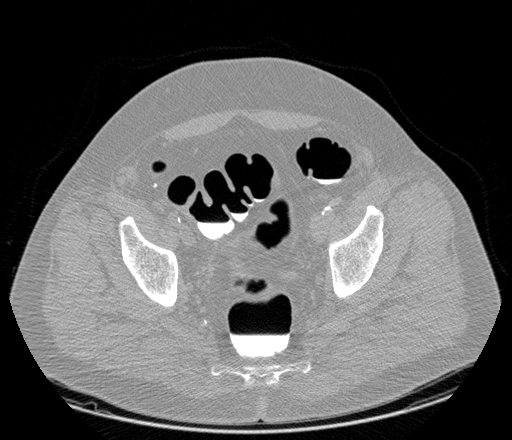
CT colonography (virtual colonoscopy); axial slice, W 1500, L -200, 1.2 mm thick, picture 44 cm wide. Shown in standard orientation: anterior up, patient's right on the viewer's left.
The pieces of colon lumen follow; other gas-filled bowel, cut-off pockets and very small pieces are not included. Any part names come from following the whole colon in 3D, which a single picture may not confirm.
Boxes give (left top right bottom), outlines (x y x y ...) and points (x y), in pixels.
Patient supine: fluid settles along the posterior wall.
Level: about 12 cm below the iliac crests. The open lumen of the colon shows in 7 places.
1. Colonic loop, on the patient's right: (154 162 164 170); 0.7 cm wide; no fluid.
2. Colonic loop, on the patient's right: (168 176 194 203); 1.8 cm wide; filled with gas.
3. Colonic loop, on the patient's right: outline (235 154 244 156 248 165 253 162 252 156 255 154 266 160 272 170 269 190 264 197 258 198 244 184 242 191 250 202 244 198 239 201 246 208 246 215 240 221 234 220 223 202 220 206 230 221 230 230 211 239 201 232 190 208 199 192 206 207 213 204 204 185 206 175 212 171 221 174 231 192 236 191 225 167 227 160); 2.6 cm wide; fluid fills about 20%, tagged (930 HU), up to 18 mm deep, fluid at (231 211 246 221) and (197 219 230 239).
4. Colonic loop, near the midline: (229 295 290 357); 4.4 cm wide; 40% of it is fluid, contrast-tagged, about 920 HU, up to 22 mm deep, fluid at (230 332 288 357).
5. Colonic loop, near the midline: (248 281 264 291); 0.7 cm wide; filled with gas.
6. Colonic loop, near the midline: outline (280 201 283 202 287 208 285 212 288 221 287 232 279 239 277 243 267 247 257 238 257 229 259 225 271 225 273 222 279 220 278 215 273 212 271 208 274 204); 1.8 cm wide; no fluid.
7. Colonic loop, on the patient's left: (297 138 350 184); 3.1 cm wide; 5% of it is fluid, tagged bright, near 870 HU, up to 6 mm deep, fluid at (316 178 340 184).